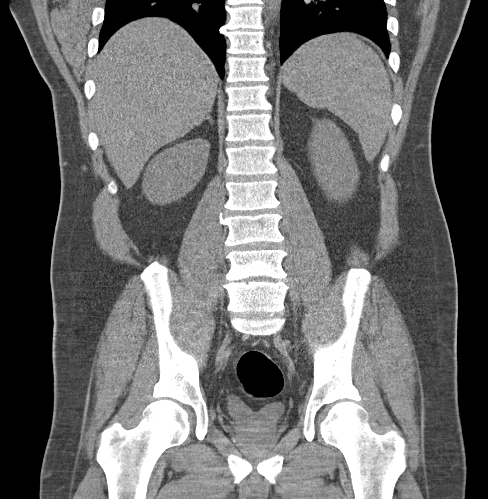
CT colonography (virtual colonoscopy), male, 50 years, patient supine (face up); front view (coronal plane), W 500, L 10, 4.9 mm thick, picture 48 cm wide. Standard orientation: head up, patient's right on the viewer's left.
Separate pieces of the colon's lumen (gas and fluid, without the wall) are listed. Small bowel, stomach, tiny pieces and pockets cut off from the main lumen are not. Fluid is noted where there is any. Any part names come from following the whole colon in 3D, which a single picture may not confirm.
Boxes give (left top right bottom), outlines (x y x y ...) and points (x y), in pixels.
One piece of colon lumen.
| Part | Side | Place | Width |
| --- | --- | --- | --- |
| rectosigmoid region | near the midline | (238 352 282 396) | 3.1 cm |